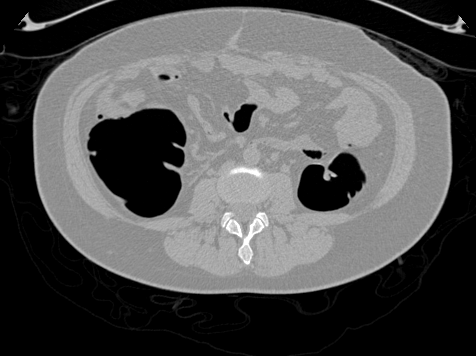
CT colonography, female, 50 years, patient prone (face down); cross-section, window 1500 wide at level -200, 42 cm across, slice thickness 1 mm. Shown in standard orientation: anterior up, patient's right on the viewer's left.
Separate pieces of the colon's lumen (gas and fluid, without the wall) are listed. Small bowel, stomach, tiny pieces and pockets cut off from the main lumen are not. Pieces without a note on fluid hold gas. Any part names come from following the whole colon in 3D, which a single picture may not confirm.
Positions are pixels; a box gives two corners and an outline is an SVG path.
Level: about 3 cm above the iliac crests. The open lumen of the colon shows in 2 places.
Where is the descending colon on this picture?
On the patient's left, x1=298 y1=154 x2=364 y2=210, 2.8 cm wide.
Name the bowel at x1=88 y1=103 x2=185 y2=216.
Stretch from the ascending colon to the cecum, 5.9 cm wide, under 5% fluid, untagged (0 HU), up to 6 mm deep, fluid at x1=148 y1=103 x2=165 y2=109.